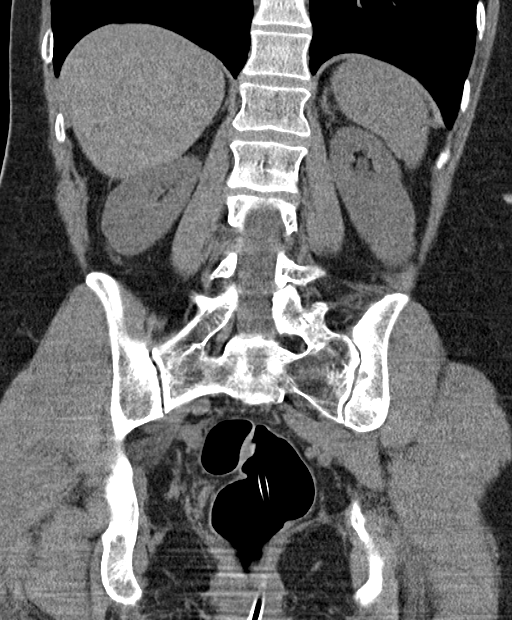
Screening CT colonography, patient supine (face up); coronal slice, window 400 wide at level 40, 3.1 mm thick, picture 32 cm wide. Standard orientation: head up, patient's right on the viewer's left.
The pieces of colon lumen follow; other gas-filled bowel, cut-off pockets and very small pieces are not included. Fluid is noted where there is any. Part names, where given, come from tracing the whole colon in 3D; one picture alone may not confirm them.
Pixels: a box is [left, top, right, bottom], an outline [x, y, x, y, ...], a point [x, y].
The open lumen of the colon shows in 2 places.
| Part | Side | Place | Width |
| --- | --- | --- | --- |
| rectosigmoid region | near the midline | [203, 421, 250, 473] | 2.1 cm |
| rectum | near the midline | outline [258, 427, 281, 439, 295, 453, 311, 480, 312, 497, 304, 513, 285, 519, 269, 536, 253, 547, 245, 545, 242, 551, 238, 542, 215, 527, 213, 511, 223, 489, 249, 477, 243, 468, 253, 457, 257, 490, 266, 514, 271, 515, 269, 480, 257, 449, 262, 441, 255, 438] | 3.1 cm |